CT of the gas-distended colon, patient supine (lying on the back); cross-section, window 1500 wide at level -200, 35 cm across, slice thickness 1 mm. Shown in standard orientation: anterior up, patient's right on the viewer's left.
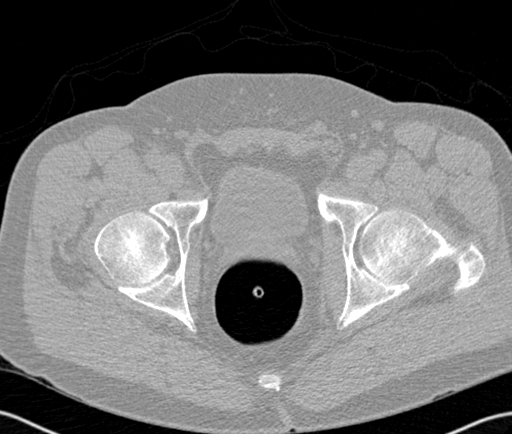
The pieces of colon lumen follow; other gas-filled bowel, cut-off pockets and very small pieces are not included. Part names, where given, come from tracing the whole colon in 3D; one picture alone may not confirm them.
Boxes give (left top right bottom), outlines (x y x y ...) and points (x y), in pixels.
The slice lies about 16 cm below the top of the iliac crests. The open lumen of the colon shows in one place.
1. Rectum, near the midline: (216 262 301 342); 5.4 cm wide; gas-filled, no fluid.